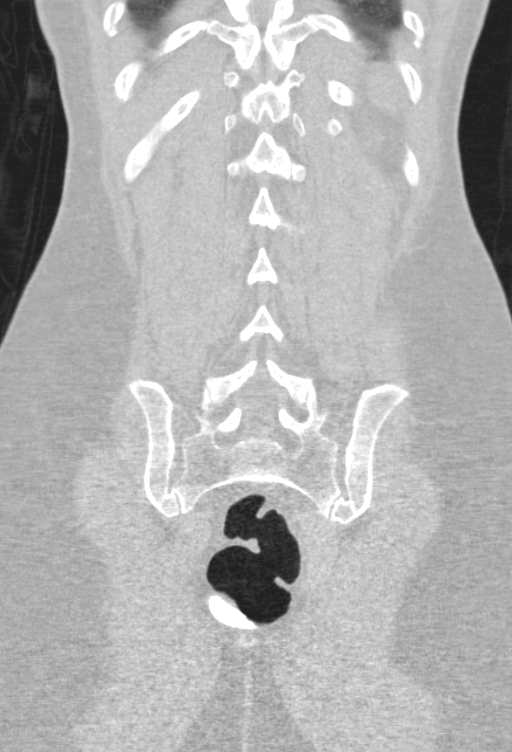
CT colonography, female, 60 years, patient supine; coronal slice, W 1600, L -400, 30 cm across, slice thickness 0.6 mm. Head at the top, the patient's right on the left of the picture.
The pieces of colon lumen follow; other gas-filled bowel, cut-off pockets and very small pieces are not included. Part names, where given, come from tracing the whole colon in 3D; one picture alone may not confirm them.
In pixels: boxes by their left, top, right and bottom edges, outlines as x,y pairs in turn, points as (x, y).
The open lumen of the colon shows in one place.
1. Sigmoid colon near the rectum, near the midline: outline (253,496,263,499,254,517,263,519,274,511,283,522,278,524,284,525,295,541,297,574,290,583,279,574,272,579,289,594,284,613,263,622,259,629,235,629,211,613,211,596,219,597,238,611,240,608,227,592,216,589,209,581,208,568,213,557,227,548,245,548,254,555,262,551,256,536,244,539,225,533,230,508); 2.9 cm wide; fluid fills about 10%, contrast-tagged, about 1250 HU, fluid at (l=208, t=596, r=260, b=629).